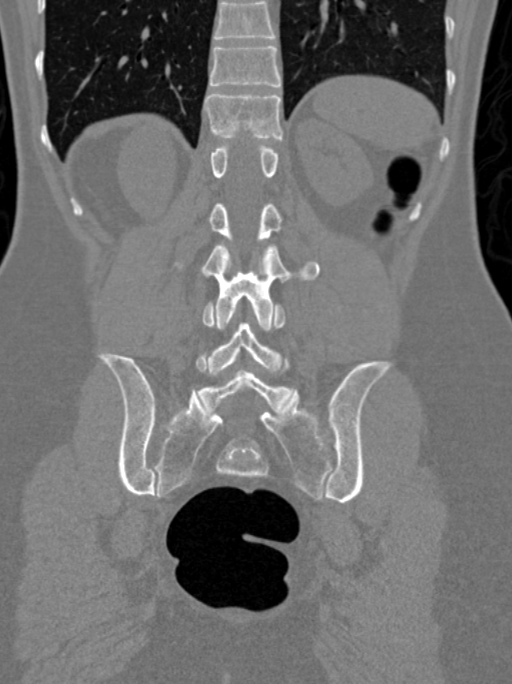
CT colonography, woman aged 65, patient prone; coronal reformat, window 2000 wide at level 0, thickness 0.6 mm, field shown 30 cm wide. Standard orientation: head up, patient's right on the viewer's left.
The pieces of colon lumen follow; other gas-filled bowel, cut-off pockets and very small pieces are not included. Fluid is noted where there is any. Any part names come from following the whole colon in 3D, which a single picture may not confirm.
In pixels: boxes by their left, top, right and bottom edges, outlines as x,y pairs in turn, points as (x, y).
Colon lumen: 3 pieces.
1. Rectum near the sigmoid colon, near the midline: (l=167, t=487, r=298, b=609); 4.3 cm wide.
2. Descending colon, on the patient's left: (l=375, t=213, r=389, b=231); 0.7 cm wide.
3. Descending colon, on the patient's left: (l=388, t=158, r=419, b=207); 1.8 cm wide.